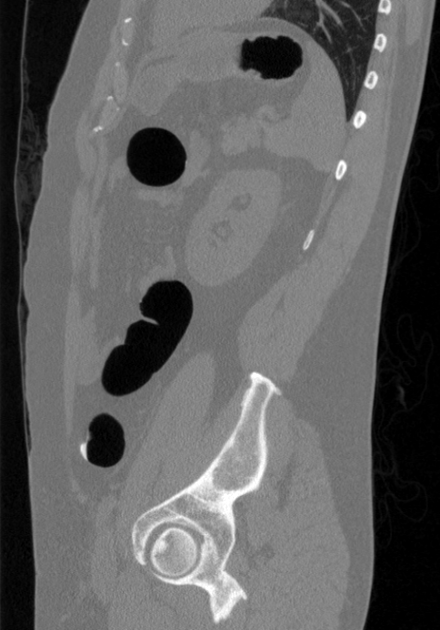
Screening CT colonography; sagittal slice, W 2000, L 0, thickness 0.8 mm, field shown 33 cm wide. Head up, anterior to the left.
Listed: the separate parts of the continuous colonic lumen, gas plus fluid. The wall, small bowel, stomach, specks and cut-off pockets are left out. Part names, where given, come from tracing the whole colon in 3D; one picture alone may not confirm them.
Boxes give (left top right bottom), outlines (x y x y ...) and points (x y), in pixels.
Patient prone (face down): fluid settles along the front wall.
The plane lies 7 cm left of the midline. The open lumen of the colon shows in 3 places.
1. Colon: (80 415 123 465); 2.7 cm wide; 10% of it is fluid, tagged (540 HU), up to 8 mm deep, fluid at (80 436 90 457).
2. Colon: outline (160 282 179 282 187 289 191 301 188 322 170 354 147 380 128 393 113 394 103 383 106 363 112 351 126 343 131 325 139 321 159 324 144 315 141 304 149 289); 3.4 cm wide; no fluid.
3. Colon: (128 129 184 185); 4.2 cm wide; no fluid.